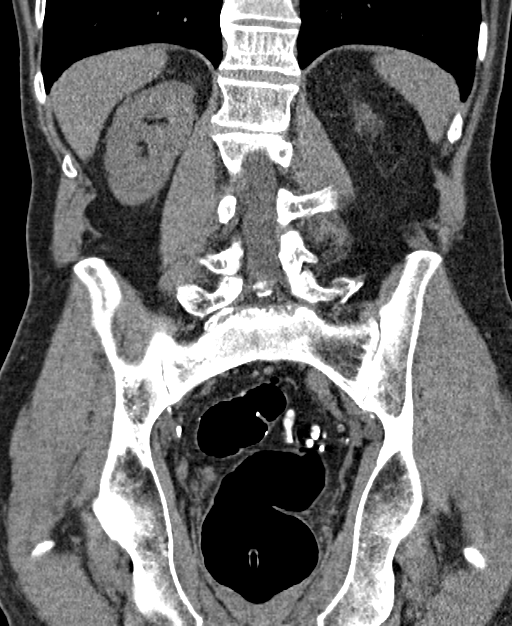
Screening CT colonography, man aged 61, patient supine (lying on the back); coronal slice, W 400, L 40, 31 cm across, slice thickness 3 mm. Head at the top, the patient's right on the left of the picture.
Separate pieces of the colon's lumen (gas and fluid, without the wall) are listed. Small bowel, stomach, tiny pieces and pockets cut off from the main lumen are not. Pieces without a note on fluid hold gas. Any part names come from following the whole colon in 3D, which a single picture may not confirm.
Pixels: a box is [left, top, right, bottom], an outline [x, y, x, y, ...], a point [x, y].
2 separate pieces of colon lumen.
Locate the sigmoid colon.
Near the midline, outline [264, 385, 279, 391, 284, 404, 272, 419, 268, 419, 260, 410, 254, 410, 254, 417, 265, 426, 261, 437, 255, 442, 238, 445, 231, 453, 212, 453, 206, 447, 204, 450, 199, 438, 203, 416, 214, 406, 243, 400, 250, 391], 2.8 cm wide.
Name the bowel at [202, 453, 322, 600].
Rectum near the sigmoid colon, 5.2 cm wide.